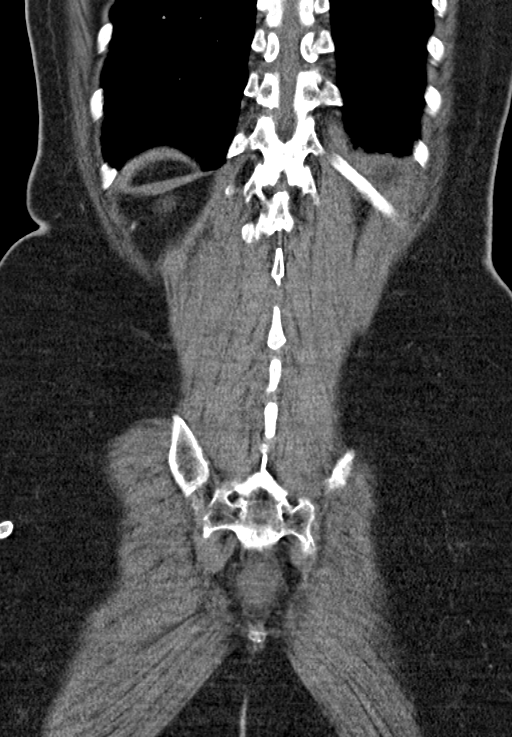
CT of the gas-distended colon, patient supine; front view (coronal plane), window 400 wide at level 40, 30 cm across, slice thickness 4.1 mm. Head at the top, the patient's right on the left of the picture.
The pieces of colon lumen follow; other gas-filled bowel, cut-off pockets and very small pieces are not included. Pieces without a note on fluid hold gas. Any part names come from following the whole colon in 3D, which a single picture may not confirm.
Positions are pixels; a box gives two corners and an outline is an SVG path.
The open lumen of the colon shows in one place.
Rectum, near the midline, at x1=242 y1=560 x2=280 y2=604: 1.9 cm wide, filled with fluid, not tagged, about 40 HU.